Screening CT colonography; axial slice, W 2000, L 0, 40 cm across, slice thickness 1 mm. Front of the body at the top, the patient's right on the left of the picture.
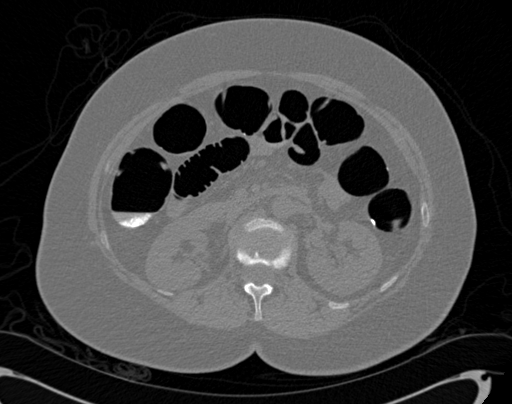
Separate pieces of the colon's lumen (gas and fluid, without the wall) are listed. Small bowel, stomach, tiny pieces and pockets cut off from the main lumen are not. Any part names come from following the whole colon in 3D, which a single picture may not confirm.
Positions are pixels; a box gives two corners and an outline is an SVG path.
Position: supine, as the fluid layers on the back side.
The slice lies about 11 cm above the iliac crests. Colon lumen: 6 pieces.
1. Ascending colon near the hepatic flexure, on the patient's right: x1=112 y1=148 x2=171 y2=228; 3.9 cm wide; fluid fills about 15%, tagged bright, near 680 HU, up to 15 mm deep, fluid at x1=114 y1=210 x2=153 y2=228.
2. Transverse colon near the hepatic flexure, on the patient's right: x1=154 y1=104 x2=205 y2=152; 3.5 cm wide; gas only.
3. Transverse colon, near the midline: x1=215 y1=86 x2=270 y2=134; 3.3 cm wide; filled with gas.
4. Transverse colon, on the patient's left: x1=311 y1=98 x2=363 y2=144; 3.2 cm wide; gas only.
5. Transverse colon, on the patient's left: x1=338 y1=147 x2=387 y2=195; 3.3 cm wide; filled with gas.
6. Descending colon, on the patient's left: x1=369 y1=189 x2=410 y2=230; 2.3 cm wide; gas-filled, no fluid.